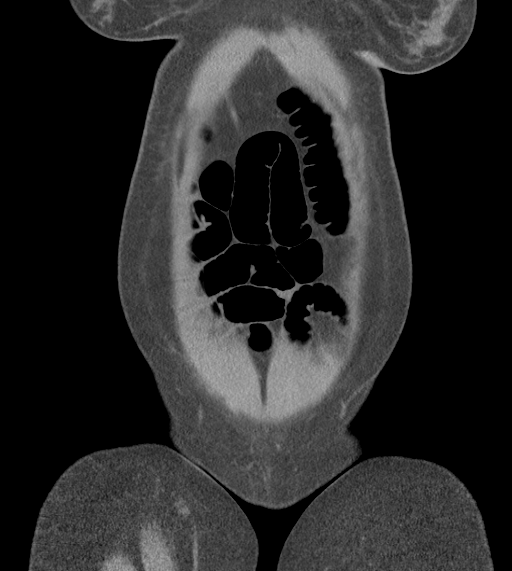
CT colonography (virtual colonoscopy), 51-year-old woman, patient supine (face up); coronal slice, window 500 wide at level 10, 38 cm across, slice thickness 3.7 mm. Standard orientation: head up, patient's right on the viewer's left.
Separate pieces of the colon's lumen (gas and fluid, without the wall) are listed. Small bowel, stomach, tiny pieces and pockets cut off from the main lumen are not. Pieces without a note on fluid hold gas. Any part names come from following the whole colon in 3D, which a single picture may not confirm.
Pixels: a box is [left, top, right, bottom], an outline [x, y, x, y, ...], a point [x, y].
4 separate pieces of colon lumen.
| Part | Side | Place | Width |
| --- | --- | --- | --- |
| transverse colon | near the midline | [280, 93, 299, 110] | 1.2 cm |
| sigmoid colon | on the patient's left | outline [316, 286, 321, 286, 324, 290, 330, 290, 332, 293, 331, 305, 324, 308, 321, 305, 316, 306, 316, 302, 314, 300, 306, 302, 303, 306, 306, 313, 299, 318, 301, 321, 299, 328, 294, 329, 290, 327, 288, 323, 291, 319, 289, 306, 294, 302, 295, 294, 297, 292, 300, 293, 304, 287, 308, 287, 313, 290] | 1.2 cm |
| transverse colon | on the patient's left | outline [303, 110, 309, 110, 313, 114, 313, 118, 318, 122, 321, 122, 324, 131, 323, 138, 306, 142, 314, 134, 312, 132, 304, 135, 299, 135, 297, 133, 298, 130, 308, 122, 305, 120, 296, 123, 293, 121, 293, 116] | 1.0 cm |
| transverse colon | on the patient's left | outline [323, 143, 330, 154, 335, 167, 335, 176, 340, 182, 342, 191, 341, 222, 336, 226, 334, 225, 338, 222, 337, 219, 327, 221, 318, 219, 317, 214, 320, 209, 316, 206, 322, 200, 320, 198, 313, 199, 311, 192, 322, 185, 320, 183, 309, 184, 306, 175, 307, 168, 318, 166, 321, 163, 319, 161, 306, 162, 306, 157, 313, 151, 313, 148] | 1.7 cm |